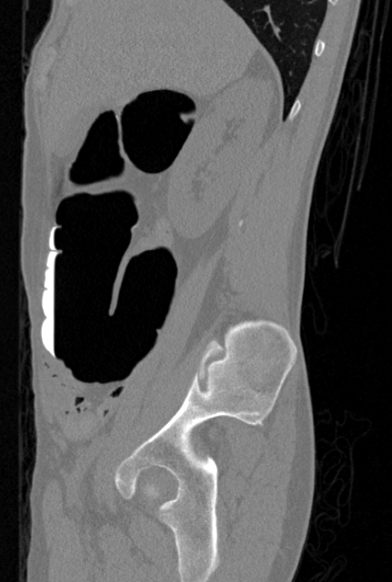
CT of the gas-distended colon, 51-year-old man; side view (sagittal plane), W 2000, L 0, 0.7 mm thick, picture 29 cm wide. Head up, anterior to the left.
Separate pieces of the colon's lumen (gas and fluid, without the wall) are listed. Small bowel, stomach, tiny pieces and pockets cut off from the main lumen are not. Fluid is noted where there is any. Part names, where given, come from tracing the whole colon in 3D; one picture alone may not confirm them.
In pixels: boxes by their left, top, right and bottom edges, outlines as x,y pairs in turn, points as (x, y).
Position: prone (face down), as the fluid layers on the anterior side.
The plane lies 6 cm right of the midline. The open lumen of the colon shows in 3 places.
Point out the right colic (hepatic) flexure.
(l=122, t=90, r=194, b=172), 4.5 cm wide.
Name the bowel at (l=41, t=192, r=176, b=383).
Stretch from the ascending colon to the cecum, 5.1 cm wide, about 5% fluid, tagged bright, near 1120 HU, up to 14 mm deep, fluid at (l=41, t=227, r=59, b=354).
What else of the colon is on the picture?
Transverse colon, outline (110,111,113,112,116,122,116,141,118,154,123,161,122,169,118,174,100,180,77,183,70,178,73,163,96,119), 2.9 cm wide.